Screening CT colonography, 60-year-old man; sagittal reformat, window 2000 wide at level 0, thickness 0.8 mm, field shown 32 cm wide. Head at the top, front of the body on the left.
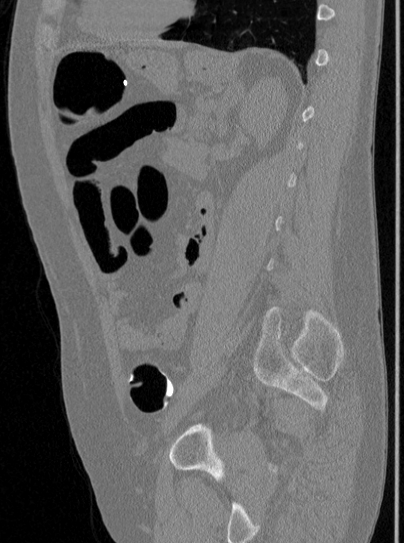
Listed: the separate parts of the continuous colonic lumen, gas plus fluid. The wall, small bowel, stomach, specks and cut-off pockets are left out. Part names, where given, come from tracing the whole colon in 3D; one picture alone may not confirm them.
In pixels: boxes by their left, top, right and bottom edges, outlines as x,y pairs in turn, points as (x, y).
The fluid lies against the posterior wall of the bowel, so the patient is supine.
The plane lies 4 cm left of the midline. The open lumen of the colon shows in 2 places.
| Part | Place | Width | Content |
| --- | --- | --- | --- |
| transverse colon | (l=54, t=52, r=124, b=114) | 4.3 cm | gas-filled, no fluid |
| sigmoid colon | (l=130, t=365, r=172, b=411) | 2.4 cm | about 10% fluid, tagged (1210 HU), up to 8 mm deep, fluid at (l=163, t=377, r=172, b=406) |